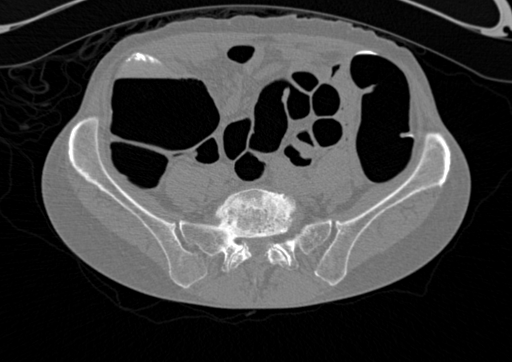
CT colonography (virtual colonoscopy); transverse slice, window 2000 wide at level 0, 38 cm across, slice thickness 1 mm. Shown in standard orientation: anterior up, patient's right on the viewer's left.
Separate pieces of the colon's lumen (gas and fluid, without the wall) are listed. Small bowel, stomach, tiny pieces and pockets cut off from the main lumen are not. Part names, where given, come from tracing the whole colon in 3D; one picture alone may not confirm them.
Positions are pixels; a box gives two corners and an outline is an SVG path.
Position: prone, as the fluid layers on the front side.
Height: about 3 cm below the top of the iliac crests. 3 separate pieces of colon lumen.
| Part | Side | Place | Width | Content |
| --- | --- | --- | --- | --- |
| cecum | on the patient's right | x1=111 y1=52 x2=218 y2=149 | 5.9 cm | fluid fills about 15%, about 140 HU, up to 21 mm deep, fluid at x1=118 y1=52 x2=190 y2=79 |
| upper cecum or lowest ascending colon | on the patient's right | x1=111 y1=143 x2=167 y2=187 | 2.6 cm | gas-filled, no fluid |
| sigmoid colon near the descending colon | on the patient's left | x1=351 y1=51 x2=412 y2=181 | 3.5 cm | gas, with bright residue at its wall |
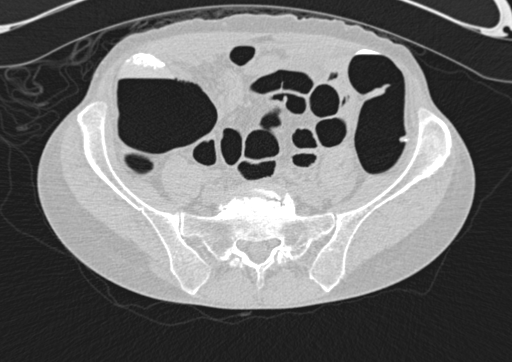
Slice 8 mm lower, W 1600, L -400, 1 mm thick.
The open lumen of the colon shows in 3 places.
| Part | Side | Place | Width | Content |
| --- | --- | --- | --- | --- |
| cecum | on the patient's right | x1=118 y1=53 x2=216 y2=152 | 5.8 cm | fluid fills about 15%, near 190 HU, up to 22 mm deep, fluid at x1=121 y1=53 x2=185 y2=81 |
| upper cecum or lowest ascending colon | on the patient's right | x1=126 y1=155 x2=151 y2=171 | 1.0 cm | gas only |
| sigmoid colon near the descending colon | on the patient's left | x1=349 y1=50 x2=404 y2=172 | 3.3 cm | a little fluid, tagged bright, near 920 HU, up to 4 mm deep, fluid at x1=360 y1=50 x2=374 y2=54 |
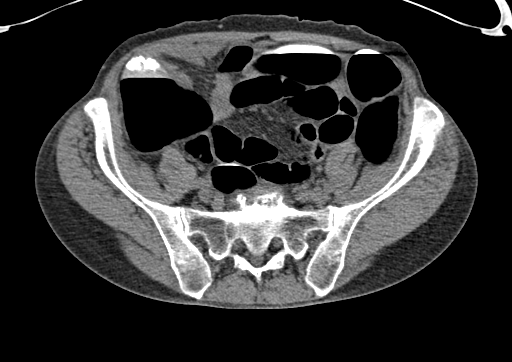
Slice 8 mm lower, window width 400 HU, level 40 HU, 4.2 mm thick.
The open lumen of the colon shows in 5 places.
| Part | Side | Place | Width | Content |
| --- | --- | --- | --- | --- |
| cecum | on the patient's right | outline M138 56L158 62L178 89L202 101L209 112L207 124L156 148L137 145L128 129L122 75Z | 4.6 cm | 15% of it is fluid, contrast-tagged, about 280 HU, up to 18 mm deep, fluid at x1=122 y1=56 x2=168 y2=79 |
| sigmoid colon | near the midline | x1=214 y1=162 x2=253 y2=190 | 1.9 cm | fluid fills about 10%, up to 4 mm deep, fluid at x1=218 y1=162 x2=238 y2=166 |
| sigmoid colon | on the patient's left | x1=267 y1=46 x2=337 y2=82 | 2.6 cm | 20% of it is fluid, tagged (710 HU), up to 7 mm deep, fluid at x1=277 y1=46 x2=327 y2=54 |
| sigmoid colon | on the patient's left | x1=348 y1=50 x2=399 y2=98 | 3.1 cm | 5% of it is fluid, contrast-tagged, about 830 HU, up to 4 mm deep, fluid at x1=359 y1=50 x2=374 y2=54 |
| sigmoid-descending junction | on the patient's left | x1=357 y1=99 x2=395 y2=158 | 2.6 cm | gas only |